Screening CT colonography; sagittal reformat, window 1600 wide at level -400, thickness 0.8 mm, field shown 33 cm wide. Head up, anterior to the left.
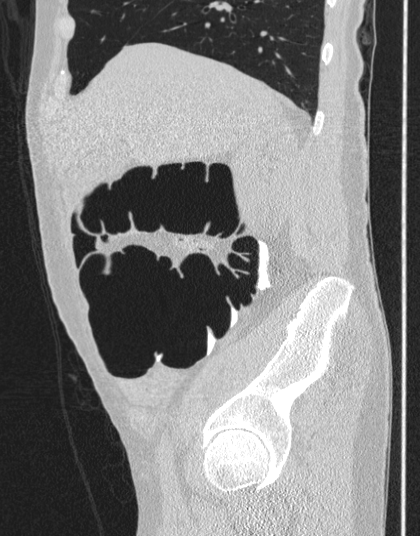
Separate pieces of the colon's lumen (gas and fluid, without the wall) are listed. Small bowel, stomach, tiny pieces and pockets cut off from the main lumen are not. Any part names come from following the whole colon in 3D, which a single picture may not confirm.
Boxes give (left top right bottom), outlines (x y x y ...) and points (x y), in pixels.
The fluid lies against the back wall of the bowel, so the patient is supine.
The plane lies 8 cm right of the midline. 2 separate pieces of colon lumen.
1. Stretch from the ascending colon to the cecum: outline (249 236 266 248 266 284 254 283 250 301 238 309 224 296 236 320 220 337 205 326 213 338 209 354 174 367 155 351 151 366 138 376 109 371 80 284 90 256 103 256 101 273 107 276 114 253 140 246 157 261 167 257 168 269 182 279 181 264 198 253 208 257 218 276 222 264 238 280 236 272 251 274 233 268 228 256 249 264 244 255 252 253 232 247); 7.2 cm wide; about 5% fluid, tagged bright, near 900 HU, up to 10 mm deep, fluid at (256 242 268 287), (229 310 236 325) and (206 334 213 353).
2. Transverse colon running into the right colic (hepatic) flexure: (81 162 238 237); 4.7 cm wide; filled with gas.